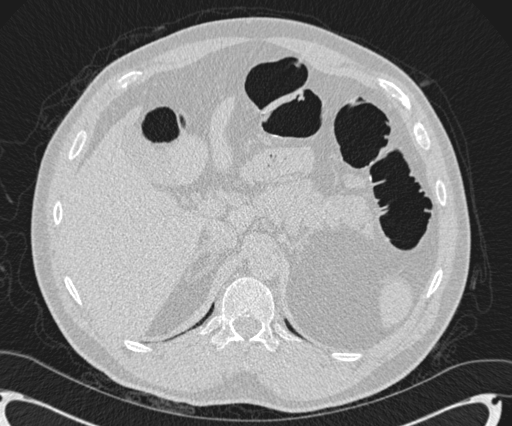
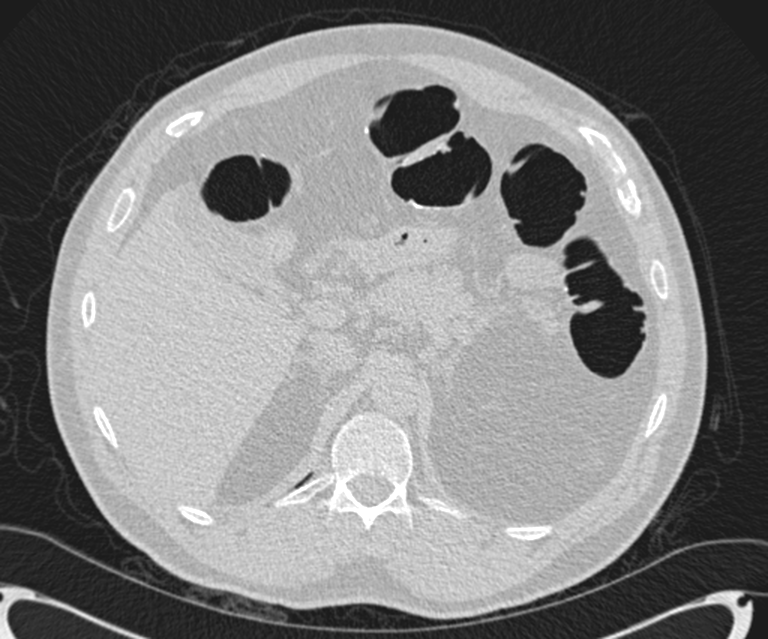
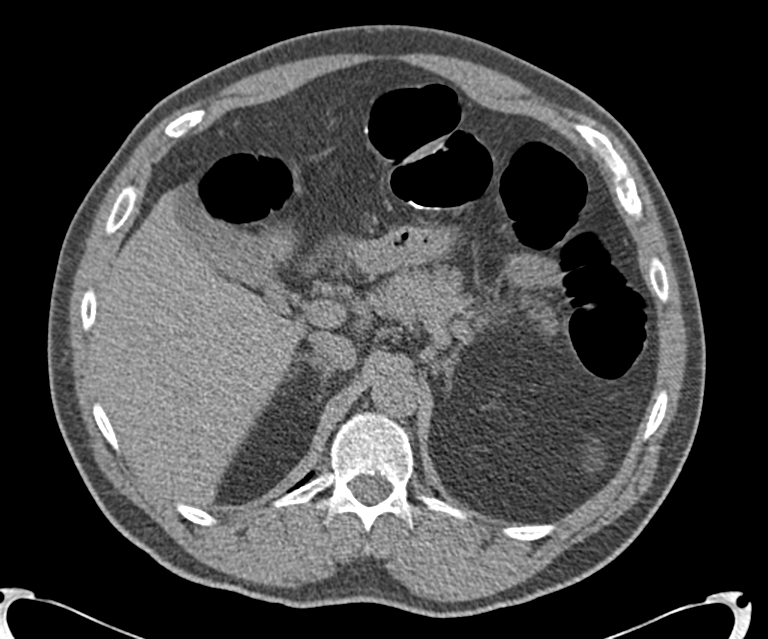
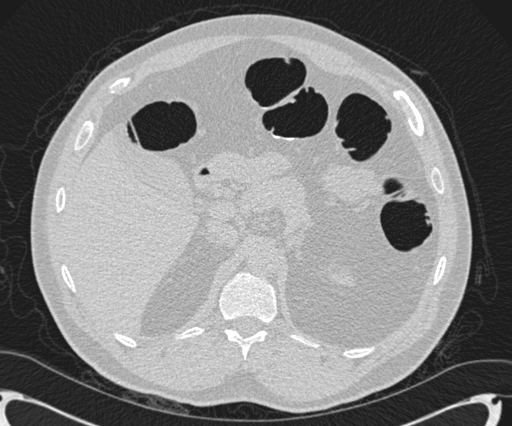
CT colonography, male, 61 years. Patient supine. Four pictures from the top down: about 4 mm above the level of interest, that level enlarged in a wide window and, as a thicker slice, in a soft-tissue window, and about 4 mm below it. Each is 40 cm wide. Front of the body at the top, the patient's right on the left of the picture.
Level: about 13 cm above the iliac crests.
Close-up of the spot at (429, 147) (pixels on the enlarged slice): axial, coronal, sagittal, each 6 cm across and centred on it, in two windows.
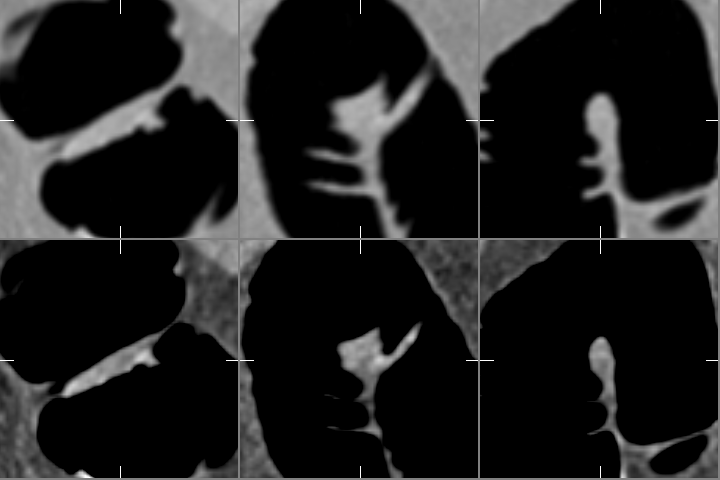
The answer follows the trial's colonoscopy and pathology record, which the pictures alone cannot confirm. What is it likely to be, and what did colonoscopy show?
Probably not a polyp: none was recorded in this colon on CT or at same-day colonoscopy.